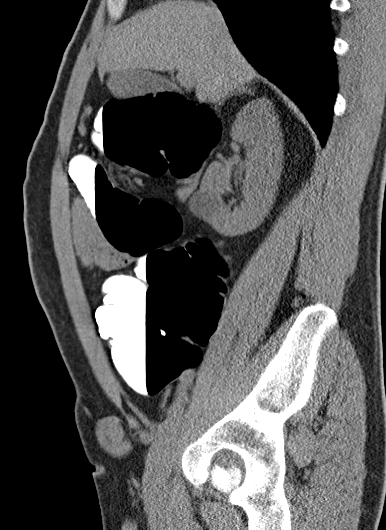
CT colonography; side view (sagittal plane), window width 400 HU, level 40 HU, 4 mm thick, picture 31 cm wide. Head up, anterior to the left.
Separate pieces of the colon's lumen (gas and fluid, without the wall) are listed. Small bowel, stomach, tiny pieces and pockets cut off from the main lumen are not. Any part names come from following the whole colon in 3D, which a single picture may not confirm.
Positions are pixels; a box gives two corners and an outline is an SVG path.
The fluid lies against the front wall of the bowel, so the patient is prone (face down).
The plane lies 5 cm right of the midline. 3 separate pieces of colon lumen.
| Part | Place | Width | Content |
| --- | --- | --- | --- |
| transverse colon | outline M69 164H95L111 189L135 199L136 207L147 200L169 206L180 219L178 235L139 255L132 250H120L93 218L69 176Z | 3.6 cm | 20% of it is fluid, contrast-tagged, about 760 HU, up to 23 mm deep, fluid at x1=68 y1=164 x2=96 y2=216 |
| transverse colon near the hepatic flexure | x1=92 y1=93 x2=220 y2=175 | 5.0 cm | about 5% fluid, tagged (480 HU), up to 10 mm deep, fluid at x1=92 y1=111 x2=104 y2=149 |
| cecum near the ascending colon | x1=102 y1=244 x2=224 y2=393 | 5.8 cm | fluid fills about 35%, tagged bright, near 780 HU, up to 39 mm deep, fluid at x1=102 y1=257 x2=150 y2=392 |